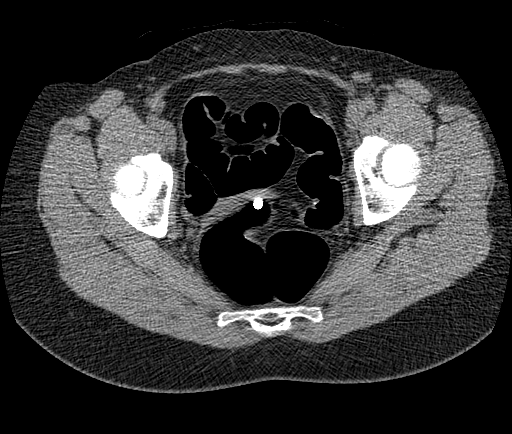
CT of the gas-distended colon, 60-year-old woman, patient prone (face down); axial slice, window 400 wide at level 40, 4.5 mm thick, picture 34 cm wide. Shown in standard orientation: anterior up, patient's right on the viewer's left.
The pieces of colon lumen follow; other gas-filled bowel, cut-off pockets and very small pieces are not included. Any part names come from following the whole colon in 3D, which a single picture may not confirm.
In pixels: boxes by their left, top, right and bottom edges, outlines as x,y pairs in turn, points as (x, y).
Level: about 11 cm below the iliac crests. Colon lumen: 3 pieces.
Rectum, near the midline, at outline (256,199,264,203,264,213,260,219,242,222,244,224,239,226,238,232,244,240,256,246,262,256,268,295,262,300,248,302,236,298,212,278,203,264,201,250,210,232,247,216,248,208): 3.5 cm wide, a little fluid, contrast-tagged, about 1900 HU, up to 8 mm deep, fluid at (l=253, t=199, r=263, b=210). Rectosigmoid region, near the midline, at (l=269, t=232, r=327, b=301): 3.5 cm wide, gas-filled, no fluid. Sigmoid colon, on the patient's left, at outline (300,105,329,128,339,156,339,171,329,173,326,178,339,184,341,209,337,219,325,226,307,223,307,213,316,212,321,199,306,193,298,183,303,164,312,157,323,156,325,151,318,148,308,152,281,130,286,112): 2.2 cm wide, gas-filled, no fluid.
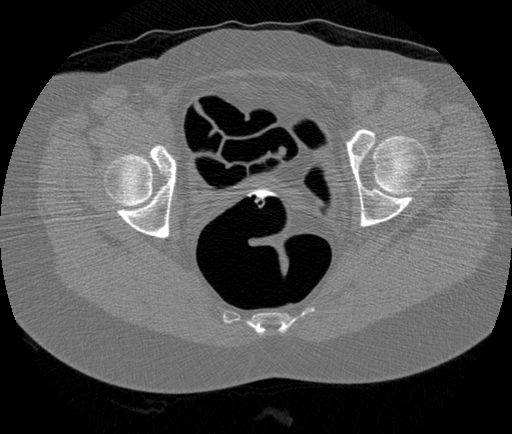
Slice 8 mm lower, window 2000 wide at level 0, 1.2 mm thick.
The open lumen of the colon shows in 3 places.
Rectum near the sigmoid colon, across the midline, at outline (253,190,275,193,283,207,285,219,279,230,246,241,251,247,274,249,283,279,290,265,285,243,291,237,314,235,325,240,330,248,325,272,298,301,256,308,235,306,220,295,198,265,197,245,204,228,244,198,250,198,248,193): 4.2 cm wide, a little fluid, contrast-tagged, about 1020 HU, up to 8 mm deep, fluid at (l=248, t=190, r=276, b=201). Sigmoid colon, on the patient's left, at outline (306,121,311,121,317,127,324,137,321,139,323,140,323,143,320,142,316,145,317,146,312,148,308,146,297,135,294,130,296,128,295,126): 1.3 cm wide, no fluid. Sigmoid colon, on the patient's left, at outline (314,170,321,171,318,173,322,175,322,178,325,182,324,184,327,188,327,197,329,198,327,200,323,200,316,194,316,192,307,186,305,183,306,182,304,181,306,179,306,176,311,171): 1.1 cm wide, gas-filled, no fluid.
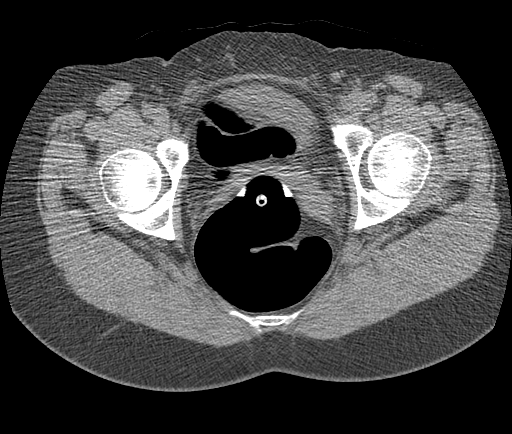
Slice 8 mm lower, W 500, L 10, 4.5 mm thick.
One piece of colon lumen.
Rectum near the sigmoid colon, across the midline, at outline (258,178,277,182,283,195,285,191,290,193,298,219,289,236,253,244,247,249,249,254,279,247,288,247,293,254,305,240,317,238,328,246,330,259,321,276,295,302,274,309,249,310,233,303,208,281,197,264,195,247,207,221,233,200,247,198,238,194,245,194,250,183): 3.9 cm wide, gas, with bright residue at its wall.